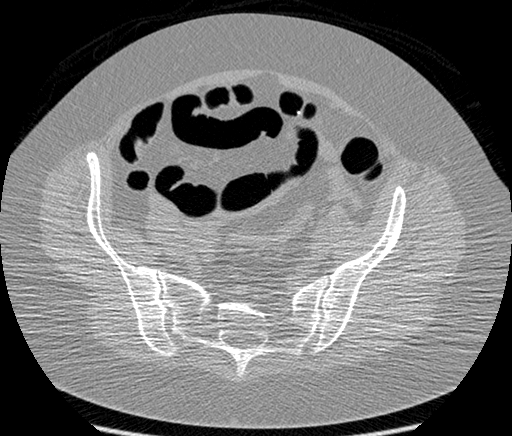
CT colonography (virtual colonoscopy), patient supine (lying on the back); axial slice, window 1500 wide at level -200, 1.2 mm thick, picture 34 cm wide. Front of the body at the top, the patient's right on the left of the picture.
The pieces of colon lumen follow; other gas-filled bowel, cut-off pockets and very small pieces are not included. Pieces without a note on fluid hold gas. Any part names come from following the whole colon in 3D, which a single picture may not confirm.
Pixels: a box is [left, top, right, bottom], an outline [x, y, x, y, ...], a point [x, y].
The slice lies about 7 cm below the top of the iliac crests. 2 separate pieces of colon lumen.
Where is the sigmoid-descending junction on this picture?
On the patient's left, [341, 138, 377, 173], 2.0 cm wide.
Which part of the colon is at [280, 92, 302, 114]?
Transverse colon, 1.3 cm wide.